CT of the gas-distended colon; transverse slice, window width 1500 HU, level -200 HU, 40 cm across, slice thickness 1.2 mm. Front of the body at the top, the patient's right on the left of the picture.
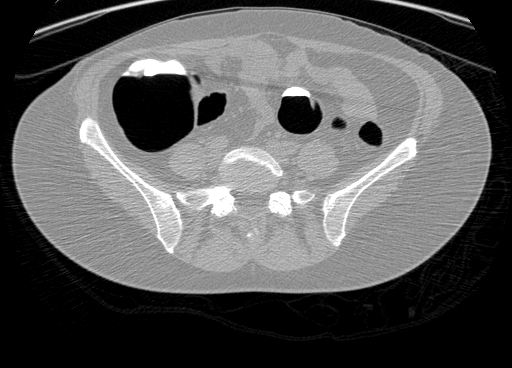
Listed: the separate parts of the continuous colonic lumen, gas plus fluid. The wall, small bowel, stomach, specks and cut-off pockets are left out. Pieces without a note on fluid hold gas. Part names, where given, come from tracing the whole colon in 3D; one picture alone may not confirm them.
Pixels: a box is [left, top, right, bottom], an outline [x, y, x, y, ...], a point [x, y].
Patient prone (lying on the front): fluid settles along the front wall.
The slice lies about 3 cm below the iliac crests. 3 separate pieces of colon lumen.
1. Cecum near the ascending colon, on the patient's right: [113, 59, 193, 151]; 5.9 cm wide; 15% of it is fluid, tagged bright, near 1340 HU, up to 16 mm deep, fluid at [121, 59, 185, 79].
2. Sigmoid colon near the descending colon, on the patient's left: [278, 87, 321, 133]; 2.6 cm wide; about 15% fluid, contrast-tagged, about 2120 HU, up to 9 mm deep, fluid at [283, 87, 309, 97].
3. Junction of the sigmoid and descending colon, on the patient's left: [359, 122, 381, 144]; 1.4 cm wide.